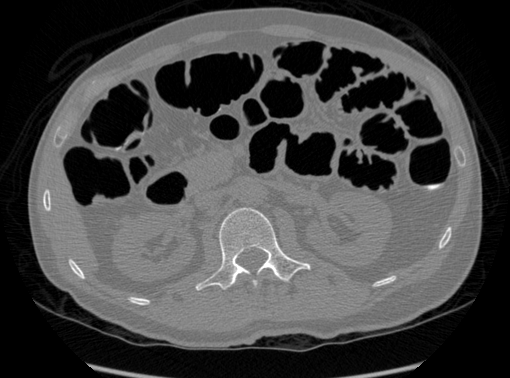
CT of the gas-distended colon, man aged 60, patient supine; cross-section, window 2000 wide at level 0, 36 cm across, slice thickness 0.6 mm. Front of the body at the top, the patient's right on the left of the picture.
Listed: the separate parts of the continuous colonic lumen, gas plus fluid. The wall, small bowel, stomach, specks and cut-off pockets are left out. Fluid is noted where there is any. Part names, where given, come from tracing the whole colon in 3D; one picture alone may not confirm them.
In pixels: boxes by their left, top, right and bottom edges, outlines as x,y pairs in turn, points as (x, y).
The slice lies about 10 cm above the top of the iliac crests. Colon lumen: 6 pieces.
1. Right colic (hepatic) flexure, on the patient's right: outline (76,147,89,150,98,160,107,158,118,161,128,182,128,191,113,197,97,191,89,203,82,204,78,201,64,164,66,154); 2.6 cm wide.
2. Transverse colon, on the patient's right: outline (122,84,147,104,147,110,141,120,142,129,135,127,115,146,99,143,91,129,91,140,86,140,82,135,82,127,86,121,90,121,93,108,99,101,109,98,110,90); 3.0 cm wide.
3. Right colic (hepatic) flexure, on the patient's right: (l=130, t=158, r=146, b=182); 1.1 cm wide.
4. Transverse colon, on the patient's right: (l=131, t=81, r=147, b=98); 0.5 cm wide.
5. Transverse colon, on the patient's right: outline (233,52,241,60,246,54,253,71,253,56,256,55,262,69,248,91,236,99,231,98,228,103,220,103,213,113,204,115,199,106,195,111,190,105,175,106,160,95,155,78,162,67,182,61,183,81,187,88,191,82,193,60); 3.5 cm wide.
6. Descending colon, on the patient's left: (l=410, t=139, r=449, b=183); 2.6 cm wide; gas, with bright residue at its wall.